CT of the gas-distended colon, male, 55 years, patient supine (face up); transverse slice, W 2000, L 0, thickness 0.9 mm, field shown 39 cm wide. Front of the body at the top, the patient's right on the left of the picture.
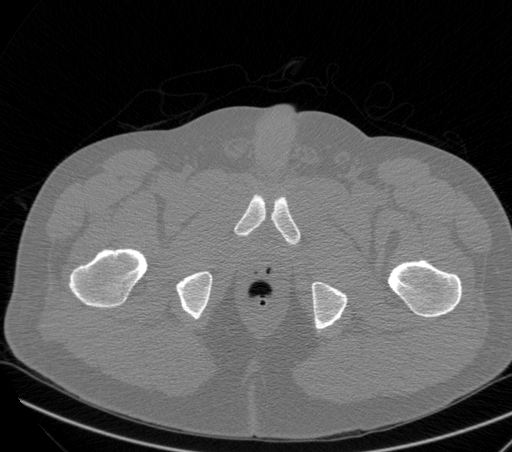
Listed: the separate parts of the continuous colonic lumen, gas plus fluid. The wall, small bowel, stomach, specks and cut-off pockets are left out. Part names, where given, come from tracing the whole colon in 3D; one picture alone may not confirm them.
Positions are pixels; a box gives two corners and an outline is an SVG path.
Level: about 20 cm below the top of the iliac crests. One piece of colon lumen.
1. Rectum, near the midline: x1=250 y1=283 x2=270 y2=294; 0.9 cm wide; filled with gas.